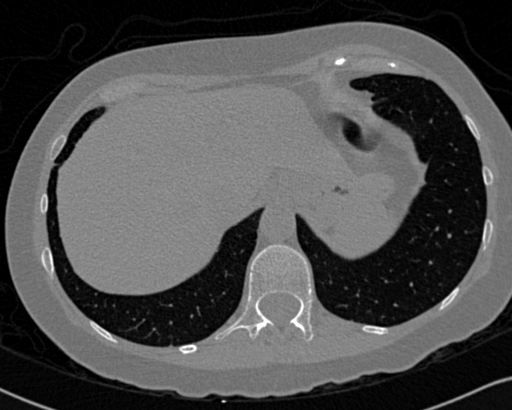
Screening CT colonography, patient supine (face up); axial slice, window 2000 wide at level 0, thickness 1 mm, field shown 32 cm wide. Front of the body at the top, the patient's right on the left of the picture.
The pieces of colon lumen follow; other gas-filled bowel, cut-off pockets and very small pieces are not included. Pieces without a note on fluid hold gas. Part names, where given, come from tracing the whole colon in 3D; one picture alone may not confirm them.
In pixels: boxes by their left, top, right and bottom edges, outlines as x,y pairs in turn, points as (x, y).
Level: about 14 cm above the iliac crests. The open lumen of the colon shows in one place.
Splenic flexure, on the patient's left, at (l=345, t=123, r=358, b=144): 0.8 cm wide.
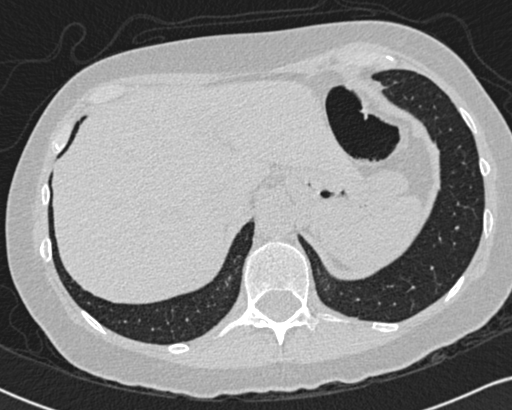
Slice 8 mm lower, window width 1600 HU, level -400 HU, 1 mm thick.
Colon lumen: one piece.
Splenic flexure, on the patient's left, at outline (339,86,357,98,361,107,358,111,364,121,372,115,397,128,398,140,383,158,377,160,373,156,370,160,368,157,354,157,336,138,329,121,326,101,330,91): 2.4 cm wide.
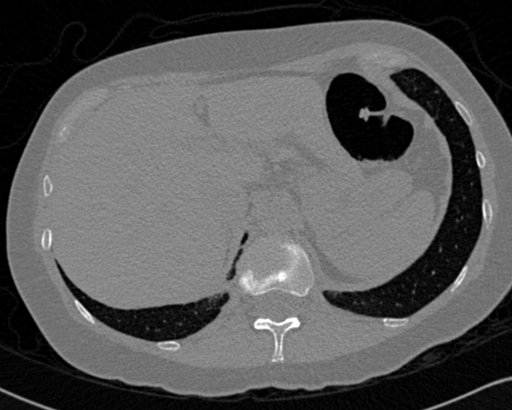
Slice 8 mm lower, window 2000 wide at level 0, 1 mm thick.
Colon lumen: one piece.
Splenic flexure, on the patient's left, at outline (347,73,373,85,385,102,379,110,370,110,367,105,361,107,357,114,360,119,366,122,370,116,379,117,384,127,394,116,411,126,411,139,396,158,360,159,359,154,357,159,336,136,327,110,327,93,332,81): 2.5 cm wide.